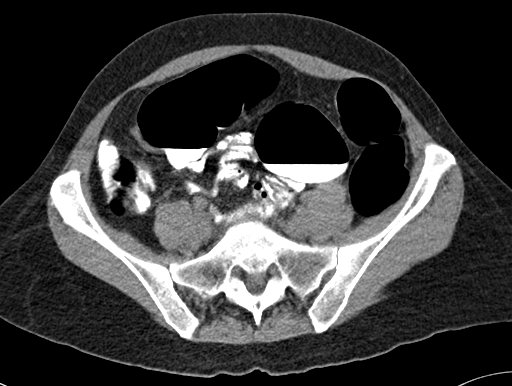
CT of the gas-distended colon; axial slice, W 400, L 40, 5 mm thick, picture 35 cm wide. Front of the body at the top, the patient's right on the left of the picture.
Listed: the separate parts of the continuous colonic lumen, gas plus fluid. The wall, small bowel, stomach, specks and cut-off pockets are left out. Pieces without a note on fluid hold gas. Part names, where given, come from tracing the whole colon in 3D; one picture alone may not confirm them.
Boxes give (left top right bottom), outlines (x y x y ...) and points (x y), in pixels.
Patient supine (lying on the back): fluid settles along the posterior wall.
Level: about 5 cm below the iliac crests. Colon lumen: 4 pieces.
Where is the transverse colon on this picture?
On the patient's right, outline (239 56 269 67 274 75 272 85 248 103 243 99 238 113 227 124 220 125 215 120 210 123 216 133 199 170 193 169 190 161 174 163 161 148 164 145 149 139 140 127 139 114 144 102 171 82), 4.5 cm wide, fluid fills about 10%, tagged bright, near 920 HU, up to 18 mm deep, fluid at (161 144 211 170); on the patient's left, (257 105 346 191), 5.0 cm wide, 30% of it is fluid, tagged bright, near 420 HU, up to 22 mm deep, fluid at (260 159 346 191).
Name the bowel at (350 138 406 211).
Sigmoid-descending junction, 3.4 cm wide.
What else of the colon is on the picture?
Sigmoid colon, on the patient's left, (338 79 398 138), 3.1 cm wide.